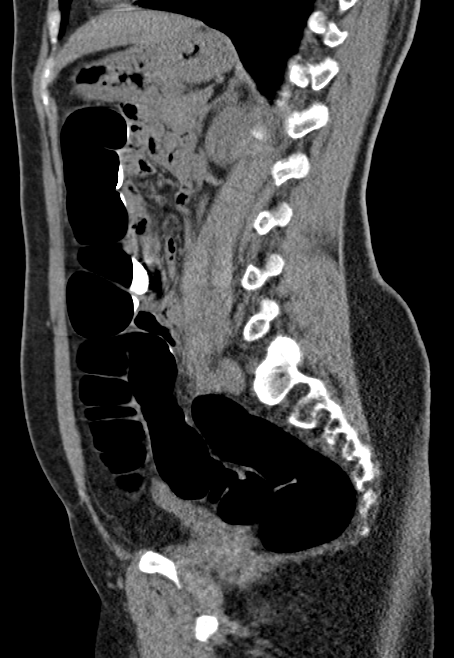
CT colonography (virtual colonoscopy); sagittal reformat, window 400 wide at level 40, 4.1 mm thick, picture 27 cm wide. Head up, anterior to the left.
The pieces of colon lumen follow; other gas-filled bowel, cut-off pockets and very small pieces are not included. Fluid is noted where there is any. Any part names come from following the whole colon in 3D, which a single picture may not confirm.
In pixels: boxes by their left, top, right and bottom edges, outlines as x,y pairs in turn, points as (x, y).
The fluid lies against the back wall of the bowel, so the patient is supine (face up).
The plane lies 3 cm left of the midline. Colon lumen: 9 pieces.
1. Colonic loop: (l=62, t=109, r=129, b=242); 3.2 cm wide; gas-filled; some tagged residue lies along the wall.
2. Colonic loop: (l=68, t=274, r=137, b=336); 3.1 cm wide; under 5% fluid, contrast-tagged, about 540 HU, up to 5 mm deep, fluid at (l=130, t=296, r=137, b=312).
3. Colonic loop: outline (102,246,114,246,126,257,133,258,144,270,146,276,144,286,136,290,129,283,127,284,116,277,89,267,83,262,80,255,84,248); 1.6 cm wide; about 25% fluid, tagged (1540 HU), up to 10 mm deep, fluid at (l=130, t=258, r=146, b=290).
4. Colonic loop: (l=81, t=340, r=121, b=372); 1.9 cm wide.
5. Colonic loop: (l=82, t=377, r=125, b=403); 1.5 cm wide.
6. Colonic loop: (l=88, t=408, r=132, b=418); 0.6 cm wide.
7. Colonic loop: (l=92, t=422, r=143, b=471); 1.7 cm wide.
8. Colonic loop: outline (139,334,156,337,166,345,174,366,170,399,180,410,183,425,200,438,208,458,222,470,232,472,236,481,246,482,254,475,268,489,265,504,251,522,230,522,222,514,220,506,231,492,230,482,224,483,216,497,212,496,214,480,208,483,203,495,189,497,175,492,160,473,149,422,130,379,134,365,132,344); 2.9 cm wide.
9. Colonic loop: outline (209,396,230,401,246,415,263,420,338,468,352,497,351,512,342,529,327,540,303,548,269,548,263,530,276,494,297,485,300,478,292,475,273,484,255,465,220,454,193,414,195,401); 3.6 cm wide.